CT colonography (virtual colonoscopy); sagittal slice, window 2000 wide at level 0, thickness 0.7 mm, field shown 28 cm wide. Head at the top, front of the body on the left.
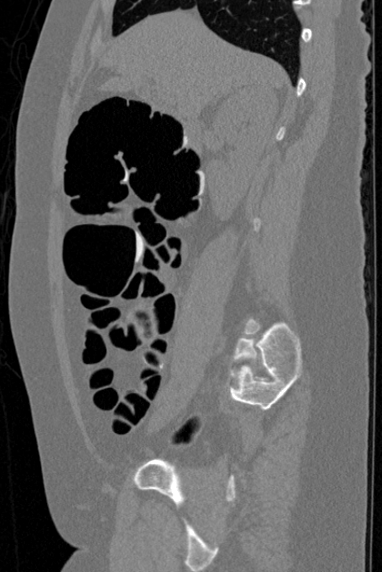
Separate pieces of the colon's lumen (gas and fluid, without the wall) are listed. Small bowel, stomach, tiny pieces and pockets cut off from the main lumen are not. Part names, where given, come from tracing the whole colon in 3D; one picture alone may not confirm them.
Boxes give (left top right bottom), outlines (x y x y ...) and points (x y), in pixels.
Patient supine (face up): fluid settles along the back wall.
The plane lies 5 cm right of the midline. The open lumen of the colon shows in 2 places.
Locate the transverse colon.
(63 225 142 296), 4.7 cm wide, 5% of it is fluid, contrast-tagged, about 800 HU, up to 7 mm deep, fluid at (134 233 142 260).
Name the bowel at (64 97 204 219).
Right colic (hepatic) flexure running into the ascending colon, 3.8 cm wide, a little fluid, tagged bright, near 490 HU, up to 7 mm deep, fluid at (195 163 204 195).